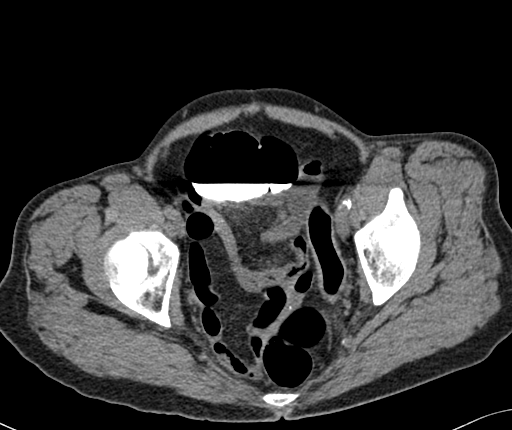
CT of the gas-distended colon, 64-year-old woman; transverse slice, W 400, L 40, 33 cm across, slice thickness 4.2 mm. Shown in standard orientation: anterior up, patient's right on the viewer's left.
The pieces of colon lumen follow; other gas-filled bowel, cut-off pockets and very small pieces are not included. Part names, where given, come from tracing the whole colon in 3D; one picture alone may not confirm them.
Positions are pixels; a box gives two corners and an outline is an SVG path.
The fluid lies against the posterior wall of the bowel, so the patient is supine (face up).
Level: about 12 cm below the iliac crests. Colon lumen: 4 pieces.
| Part | Side | Place | Width | Content |
| --- | --- | --- | --- | --- |
| colonic loop | near the midline | x1=187 y1=132 x2=296 y2=200 | 3.8 cm | fluid fills about 25%, contrast-tagged, about 1040 HU, up to 13 mm deep, fluid at x1=195 y1=181 x2=290 y2=200 |
| colonic loop | near the midline | x1=265 y1=341 x2=310 y2=385 | 2.3 cm | no fluid |
| rectum | - | x1=285 y1=312 x2=321 y2=343 | 1.9 cm | filled with gas |
| colonic loop | on the patient's left | outline M317 209L328 217L329 240L341 267V277L334 290H329L326 287L323 267L311 237L310 219Z | 1.3 cm | no fluid |